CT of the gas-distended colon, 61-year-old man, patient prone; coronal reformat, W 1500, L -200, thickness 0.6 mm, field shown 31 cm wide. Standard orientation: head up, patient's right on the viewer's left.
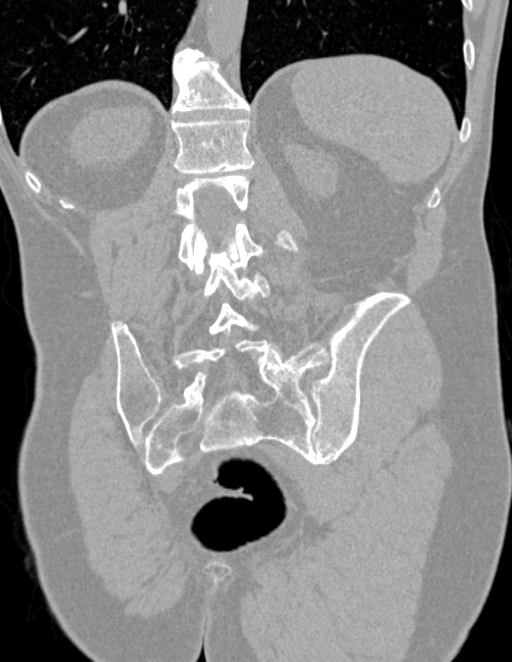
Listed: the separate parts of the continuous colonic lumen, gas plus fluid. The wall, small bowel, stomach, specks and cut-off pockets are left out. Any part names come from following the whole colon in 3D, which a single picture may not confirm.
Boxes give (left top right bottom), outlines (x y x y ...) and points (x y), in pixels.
The open lumen of the colon shows in one place.
1. Rectum near the sigmoid colon, near the midline: outline (230 461 254 462 270 475 282 495 283 517 264 536 246 540 234 549 211 549 192 531 201 508 222 497 250 502 254 499 252 494 244 493 243 486 226 488 219 483 219 469); 3.1 cm wide; gas-filled, no fluid.